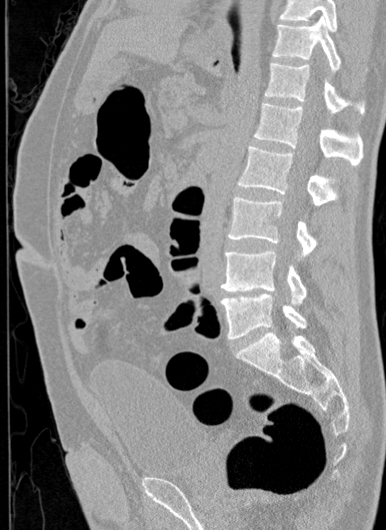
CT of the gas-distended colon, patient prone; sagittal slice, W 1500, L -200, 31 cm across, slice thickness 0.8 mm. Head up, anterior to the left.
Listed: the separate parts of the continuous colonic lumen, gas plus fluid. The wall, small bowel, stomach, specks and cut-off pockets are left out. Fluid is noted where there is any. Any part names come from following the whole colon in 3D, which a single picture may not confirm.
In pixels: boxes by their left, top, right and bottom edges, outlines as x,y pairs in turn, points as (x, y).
The plane lies in the midline. 5 separate pieces of colon lumen.
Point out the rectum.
(l=227, t=404, r=325, b=493), 4.5 cm wide; rectum near the sigmoid colon, (l=250, t=395, r=271, b=410), 1.1 cm wide.
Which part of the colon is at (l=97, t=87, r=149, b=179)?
Transverse colon, 4.1 cm wide.
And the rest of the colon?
Sigmoid colon, (l=166, t=352, r=207, b=389), 3.0 cm wide.
Sigmoid colon, (l=193, t=389, r=231, b=424), 2.7 cm wide.